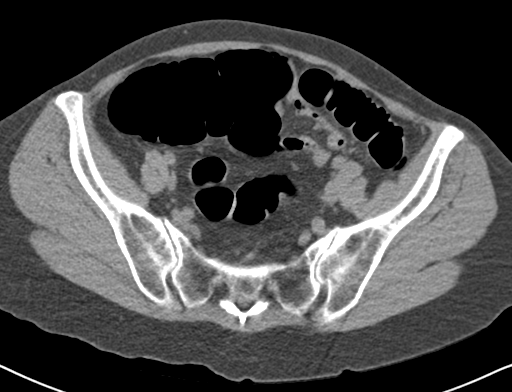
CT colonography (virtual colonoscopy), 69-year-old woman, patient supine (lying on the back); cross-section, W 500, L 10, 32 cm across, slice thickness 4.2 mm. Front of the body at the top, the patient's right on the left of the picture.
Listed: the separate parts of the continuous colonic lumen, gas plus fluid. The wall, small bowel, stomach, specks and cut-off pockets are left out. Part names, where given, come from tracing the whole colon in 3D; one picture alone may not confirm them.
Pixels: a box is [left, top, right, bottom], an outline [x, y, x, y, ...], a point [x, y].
Level: about 6 cm below the top of the iliac crests. 6 separate pieces of colon lumen.
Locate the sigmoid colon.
On the patient's right, [194, 158, 223, 181], 1.2 cm wide, gas only; on the patient's right, [197, 189, 231, 217], 1.7 cm wide, gas-filled, no fluid; near the midline, outline [270, 178, 284, 182, 284, 185, 276, 193, 274, 206, 271, 209, 265, 205, 262, 209, 263, 216, 259, 219, 250, 220, 236, 216, 239, 190, 248, 183, 256, 180, 264, 181], 1.8 cm wide, gas only; on the patient's left, [300, 70, 330, 100], 1.7 cm wide, no fluid; on the patient's left, outline [339, 83, 359, 91, 376, 110, 382, 109, 387, 116, 386, 125, 399, 128, 400, 153, 389, 165, 382, 165, 370, 149, 370, 144, 382, 133, 384, 126, 362, 139, 354, 130, 358, 118, 346, 125, 336, 116, 339, 104, 329, 107], 1.8 cm wide, gas-filled, no fluid.
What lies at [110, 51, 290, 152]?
Stretch from the ascending colon to the cecum, 4.2 cm wide, gas only.